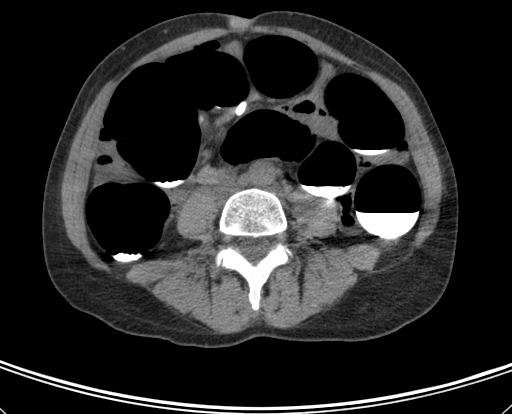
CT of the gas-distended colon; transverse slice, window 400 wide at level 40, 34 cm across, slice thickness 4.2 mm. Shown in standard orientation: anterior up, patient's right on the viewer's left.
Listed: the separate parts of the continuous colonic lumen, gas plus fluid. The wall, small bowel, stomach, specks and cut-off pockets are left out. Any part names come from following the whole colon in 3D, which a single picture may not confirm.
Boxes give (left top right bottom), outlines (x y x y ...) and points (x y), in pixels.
Patient supine (lying on the back): fluid settles along the back wall.
Level: about 2 cm above the top of the iliac crests. The open lumen of the colon shows in 8 places.
| Part | Side | Place | Width | Content |
| --- | --- | --- | --- | --- |
| ascending colon | on the patient's right | (88 185 167 260) | 4.2 cm | fluid fills about 5%, tagged bright, near 940 HU, up to 9 mm deep, fluid at (114 248 144 260) |
| cecum-ascending junction | on the patient's right | (105 64 198 186) | 4.5 cm | under 5% fluid, contrast-tagged, about 510 HU, up to 7 mm deep, fluid at (156 177 184 186) |
| cecum | on the patient's right | (171 51 244 106) | 3.2 cm | gas only |
| sigmoid colon | near the midline | (226 111 312 160) | 2.9 cm | gas only |
| transverse colon | near the midline | (246 37 315 96) | 3.8 cm | filled with gas |
| sigmoid colon | on the patient's left | (299 143 354 198) | 3.0 cm | fluid fills about 20%, tagged (630 HU), up to 11 mm deep, fluid at (302 183 348 198) |
| transverse colon | on the patient's left | (329 76 402 153) | 3.4 cm | 5% of it is fluid, tagged (600 HU), up to 5 mm deep, fluid at (355 147 392 153) |
| descending colon | on the patient's left | (356 167 418 237) | 4.1 cm | fluid fills about 35%, tagged (850 HU), up to 18 mm deep, fluid at (357 210 418 237) |